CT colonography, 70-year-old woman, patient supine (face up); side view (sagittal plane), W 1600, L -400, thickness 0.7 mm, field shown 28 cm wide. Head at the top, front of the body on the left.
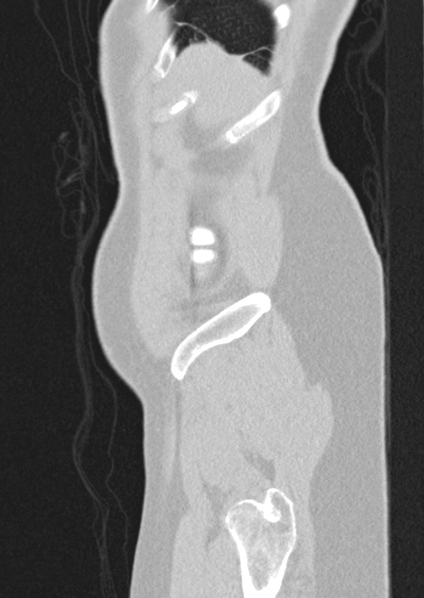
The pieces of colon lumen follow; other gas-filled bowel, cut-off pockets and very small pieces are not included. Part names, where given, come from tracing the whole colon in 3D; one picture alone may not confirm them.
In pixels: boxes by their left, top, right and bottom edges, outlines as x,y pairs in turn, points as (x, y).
The plane lies 12 cm right of the midline. The open lumen of the colon shows in 2 places.
Ascending colon at (l=193, t=230, r=212, b=243): 0.9 cm wide, filled with fluid, tagged (710 HU). Ascending colon at (l=194, t=250, r=211, b=260): 0.7 cm wide, fluid-filled, almost no gas, tagged bright, near 650 HU.